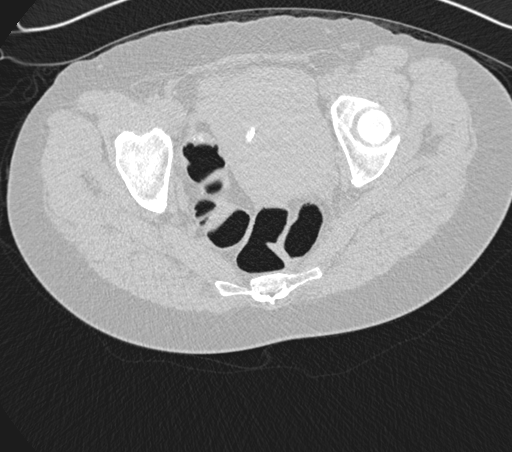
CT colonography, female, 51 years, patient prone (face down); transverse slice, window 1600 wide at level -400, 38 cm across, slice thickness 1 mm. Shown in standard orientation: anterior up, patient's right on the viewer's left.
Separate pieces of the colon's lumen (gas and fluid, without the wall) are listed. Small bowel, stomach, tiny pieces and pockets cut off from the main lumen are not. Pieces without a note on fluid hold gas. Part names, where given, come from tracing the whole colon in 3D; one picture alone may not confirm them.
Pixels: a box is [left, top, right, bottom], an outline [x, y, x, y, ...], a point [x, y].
Height: about 12 cm below the top of the iliac crests. 5 separate pieces of colon lumen.
Sigmoid colon, on the patient's right, at outline [189, 144, 194, 147, 209, 146, 213, 148, 216, 146, 216, 153, 222, 159, 224, 163, 223, 165, 213, 169, 198, 181, 193, 179, 188, 172, 188, 166, 191, 163, 184, 155, 183, 150, 184, 147, 185, 148]: 2.0 cm wide. Sigmoid colon, on the patient's right, at [195, 201, 214, 215]: 0.8 cm wide. Sigmoid colon, near the midline, at outline [237, 211, 242, 211, 248, 215, 247, 225, 242, 236, 231, 245, 219, 246, 215, 244, 210, 239, 208, 234, 217, 230, 233, 213]: 1.7 cm wide. Sigmoid colon near the rectum, near the midline, at outline [264, 209, 286, 211, 285, 223, 275, 241, 264, 243, 281, 260, 283, 266, 271, 270, 247, 271, 238, 265, 237, 258, 249, 241, 258, 213]: 2.2 cm wide. Upper rectum or lowest sigmoid colon at outline [310, 205, 315, 206, 321, 215, 316, 237, 303, 254, 291, 256, 285, 249, 286, 238, 291, 226, 298, 219, 303, 206]: 2.0 cm wide.